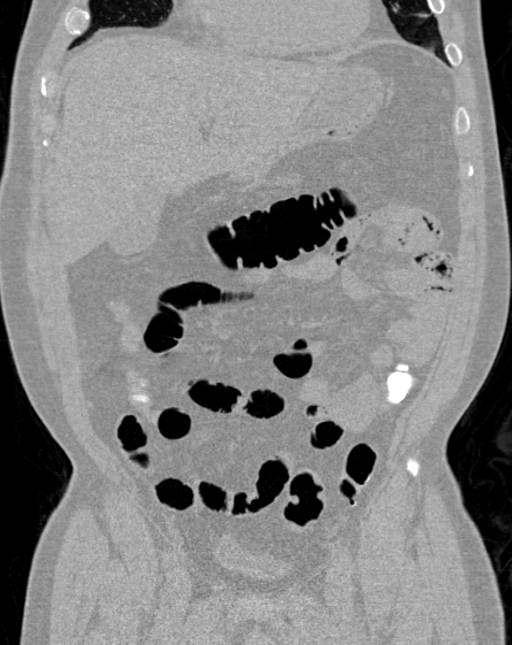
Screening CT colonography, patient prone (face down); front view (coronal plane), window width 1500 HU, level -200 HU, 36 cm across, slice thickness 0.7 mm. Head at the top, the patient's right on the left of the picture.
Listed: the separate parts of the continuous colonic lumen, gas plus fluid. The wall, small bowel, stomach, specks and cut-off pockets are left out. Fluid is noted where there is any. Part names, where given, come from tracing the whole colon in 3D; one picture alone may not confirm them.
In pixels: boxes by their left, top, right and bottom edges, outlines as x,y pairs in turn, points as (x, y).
5 separate pieces of colon lumen.
1. Transverse colon, across the midline: outline (331,190,339,193,343,205,353,207,353,215,346,215,339,207,340,224,332,217,332,228,320,223,329,232,325,242,313,244,308,251,300,246,291,259,276,253,274,266,267,267,260,261,258,266,250,267,244,266,238,255,236,267,229,267,210,242,210,233,224,226,233,239,234,221,242,216,248,221,259,210,268,214,278,201,297,201,301,195,310,195,316,210,317,200,324,205,324,193,331,202,335,201); 3.4 cm wide.
2. Sigmoid colon, on the patient's left: outline (304,474,310,476,312,482,320,487,321,489,315,493,315,497,320,501,321,508,316,518,309,519,303,524,300,524,288,519,285,512,289,502,294,506,299,504,300,499,297,494,290,492,291,483,295,477); 1.6 cm wide.
3. Sigmoid colon, on the patient's left: (l=341, t=481, r=354, b=497); 0.8 cm wide.
4. Sigmoid-descending junction, on the patient's left: (l=347, t=444, r=375, b=483); 1.8 cm wide.
5. Sigmoid-descending junction, on the patient's left: (l=388, t=364, r=411, b=401); 1.5 cm wide; fluid-filled, almost no gas, tagged (1370 HU).